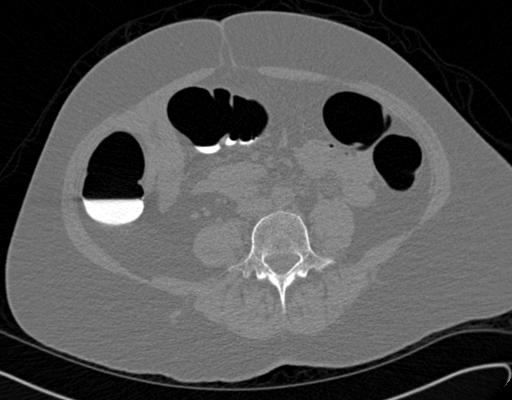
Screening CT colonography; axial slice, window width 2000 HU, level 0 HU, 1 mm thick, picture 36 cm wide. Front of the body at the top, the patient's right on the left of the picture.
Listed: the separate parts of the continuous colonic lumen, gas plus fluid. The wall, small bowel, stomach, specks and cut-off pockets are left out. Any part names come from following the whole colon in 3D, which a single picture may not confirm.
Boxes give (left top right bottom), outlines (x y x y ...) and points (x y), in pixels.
Patient supine (lying on the back): fluid settles along the back wall.
Height: about 1 cm above the top of the iliac crests. 4 separate pieces of colon lumen.
1. Colon, on the patient's right: (83 132 143 224); 4.0 cm wide; about 30% fluid, tagged bright, near 1020 HU, up to 20 mm deep, fluid at (84 197 141 224).
2. Colon, on the patient's right: (167 87 267 153); 3.5 cm wide; fluid fills about 10%, tagged bright, near 960 HU, fluid at (195 136 259 153).
3. Colon, on the patient's left: (323 92 389 148); 3.5 cm wide; gas only.
4. Colon, on the patient's left: (373 135 420 189); 3.1 cm wide; filled with gas.